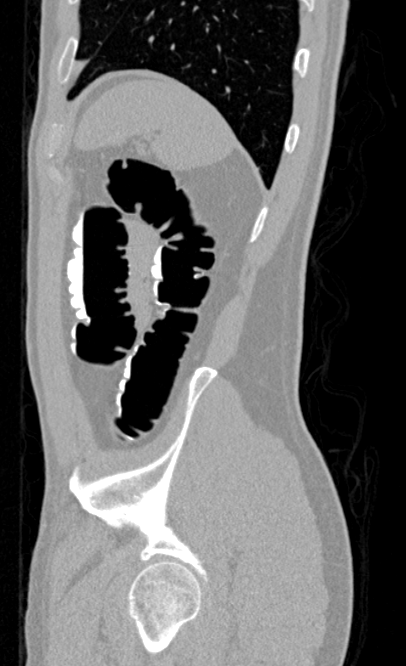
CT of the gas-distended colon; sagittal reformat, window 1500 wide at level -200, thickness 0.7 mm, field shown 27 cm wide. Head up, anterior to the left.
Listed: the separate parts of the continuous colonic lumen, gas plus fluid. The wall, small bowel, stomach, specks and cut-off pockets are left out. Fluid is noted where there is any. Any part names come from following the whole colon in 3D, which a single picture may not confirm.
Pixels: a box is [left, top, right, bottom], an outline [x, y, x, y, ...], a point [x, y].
The fluid lies against the anterior wall of the bowel, so the patient is prone.
The plane lies 10 cm left of the midline. Colon lumen: 3 pieces.
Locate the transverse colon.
[68, 208, 135, 364], 3.4 cm wide, fluid fills about 15%, tagged (1180 HU), fluid at [68, 214, 91, 321] and [71, 324, 77, 353].
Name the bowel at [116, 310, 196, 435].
Descending colon near the sigmoid colon, 3.2 cm wide, 5% of it is fluid, tagged bright, near 720 HU, fluid at [116, 356, 133, 412].
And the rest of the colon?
Descending colon running into the left colic (splenic) flexure, outline [127, 159, 169, 171, 174, 189, 181, 190, 188, 202, 192, 225, 202, 227, 201, 235, 213, 241, 211, 247, 198, 249, 213, 254, 209, 268, 191, 267, 194, 280, 208, 280, 198, 305, 173, 306, 161, 302, 159, 289, 157, 294, 152, 289, 155, 278, 151, 267, 157, 250, 177, 250, 169, 242, 181, 241, 184, 235, 178, 231, 162, 237, 173, 217, 156, 227, 142, 217, 141, 202, 133, 204, 133, 212, 127, 212, 114, 200, 108, 189, 108, 171, 115, 160, 121, 160, 121, 168, 126, 169], 2.6 cm wide, fluid fills about 5%, tagged bright, near 830 HU, up to 9 mm deep, fluid at [151, 249, 163, 294].